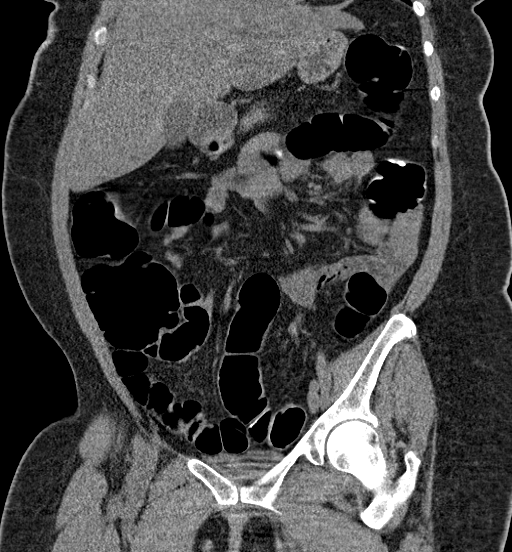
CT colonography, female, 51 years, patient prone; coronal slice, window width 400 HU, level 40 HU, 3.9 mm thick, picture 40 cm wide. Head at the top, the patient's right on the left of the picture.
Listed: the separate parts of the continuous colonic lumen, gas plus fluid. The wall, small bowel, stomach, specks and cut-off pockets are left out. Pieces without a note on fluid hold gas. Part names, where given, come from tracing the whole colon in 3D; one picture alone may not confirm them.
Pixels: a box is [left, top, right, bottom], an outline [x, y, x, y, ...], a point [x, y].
15 separate pieces of colon lumen.
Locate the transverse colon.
On the patient's right, [73, 207, 136, 257], 3.5 cm wide; on the patient's right, [154, 207, 165, 226], 0.7 cm wide; on the patient's right, [169, 199, 201, 223], 1.4 cm wide; on the patient's left, [288, 115, 384, 156], 2.3 cm wide.
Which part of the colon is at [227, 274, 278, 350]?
Sigmoid colon, 2.9 cm wide.
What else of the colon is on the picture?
Cecum, on the patient's right, [83, 265, 178, 348], 5.5 cm wide.
Cecum, on the patient's right, [124, 254, 146, 266], 0.7 cm wide.
Sigmoid colon, near the midline, [220, 357, 260, 413], 2.9 cm wide.
Sigmoid colon, near the midline, [242, 399, 264, 422], 0.6 cm wide.
Sigmoid colon, near the midline, [252, 416, 266, 437], 0.7 cm wide, gas, with bright residue at its wall.
Sigmoid colon, near the midline, outline [292, 409, 297, 409, 303, 413, 301, 425, 289, 441, 283, 443, 281, 446, 278, 446, 277, 444, 273, 443, 271, 437, 273, 426, 276, 420, 279, 420, 289, 410], 1.8 cm wide.
Sigmoid-descending junction, on the patient's left, [338, 311, 365, 335], 1.6 cm wide.
Left colic (splenic) flexure, on the patient's left, outline [367, 36, 378, 38, 388, 47, 397, 48, 394, 60, 396, 62, 405, 54, 409, 59, 410, 75, 407, 82, 401, 88, 390, 90, 391, 95, 399, 95, 396, 99, 375, 101, 376, 97, 367, 90, 368, 86, 381, 83, 381, 76, 371, 74, 359, 79, 349, 72, 347, 55, 350, 46, 354, 41], 3.0 cm wide.
Sigmoid-descending junction, on the patient's left, outline [359, 273, 368, 275, 384, 292, 385, 295, 382, 303, 373, 312, 363, 310, 362, 308, 352, 304, 348, 299, 355, 302, 359, 301, 358, 297, 350, 288, 351, 279, 354, 275], 2.0 cm wide.
Descending colon, on the patient's left, [368, 161, 423, 214], 3.0 cm wide, gas, with bright residue at its wall.